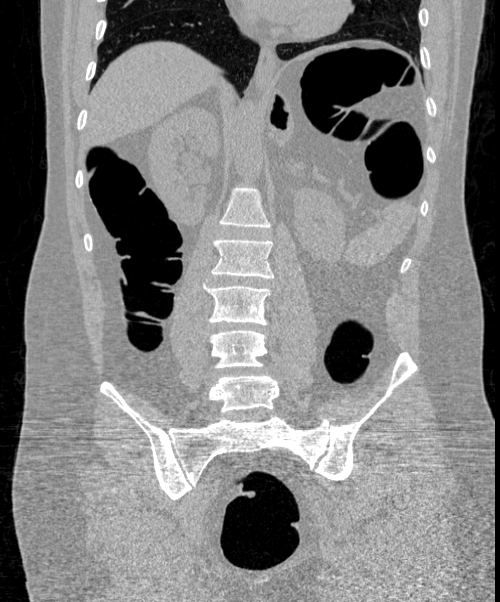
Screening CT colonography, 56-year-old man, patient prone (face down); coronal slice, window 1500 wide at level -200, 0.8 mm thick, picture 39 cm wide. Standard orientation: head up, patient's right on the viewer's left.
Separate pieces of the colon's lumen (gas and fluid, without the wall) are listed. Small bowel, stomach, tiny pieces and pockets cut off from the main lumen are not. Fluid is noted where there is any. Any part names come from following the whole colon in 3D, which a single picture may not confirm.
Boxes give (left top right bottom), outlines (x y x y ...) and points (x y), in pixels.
The open lumen of the colon shows in 9 places.
Ascending colon near the hepatic flexure, on the patient's right, at outline (94 147 108 148 136 168 145 184 137 194 150 189 180 234 180 246 174 251 180 256 164 259 181 262 179 277 172 284 149 283 167 288 159 290 163 293 173 294 171 310 163 318 126 308 121 281 124 286 128 281 121 266 131 256 118 253 116 244 121 238 108 230 91 197 89 182 97 167 88 170 87 157): 4.2 cm wide. Ascending colon near the cecum, on the patient's right, at outline (126 313 157 321 143 319 136 321 139 324 157 326 161 328 160 335 162 338 157 346 153 349 145 350 138 348 130 341 128 336 128 326 132 320 126 316): 2.0 cm wide. Rectum, near the midline, at (221 472 298 569): 5.3 cm wide. Descending colon running into the splenic flexure, on the patient's left, at outline (354 47 392 51 408 63 394 85 382 82 378 91 349 105 332 104 333 109 339 110 329 119 344 113 324 132 305 112 301 78 317 56): 4.3 cm wide. Descending colon near the sigmoid colon, on the patient's left, at (324 321 372 382): 2.8 cm wide. Descending colon, on the patient's left, at outline (351 112 361 114 367 119 360 133 353 139 344 139 333 135 336 127): 1.7 cm wide. Descending colon, on the patient's left, at (364 121 382 137): 0.4 cm wide. Descending colon, on the patient's left, at (365 122 422 198): 4.2 cm wide. Splenic flexure, on the patient's left, at (401 68 414 85): 0.7 cm wide.